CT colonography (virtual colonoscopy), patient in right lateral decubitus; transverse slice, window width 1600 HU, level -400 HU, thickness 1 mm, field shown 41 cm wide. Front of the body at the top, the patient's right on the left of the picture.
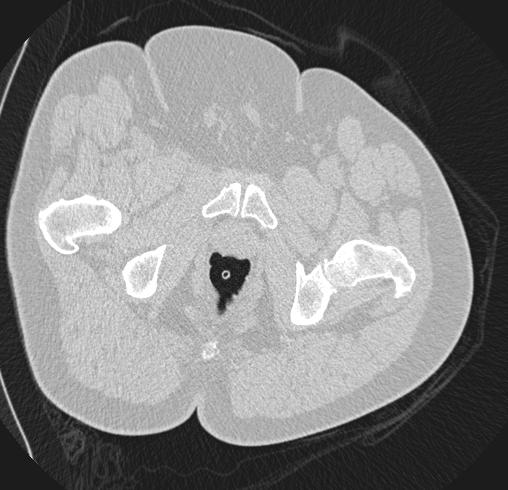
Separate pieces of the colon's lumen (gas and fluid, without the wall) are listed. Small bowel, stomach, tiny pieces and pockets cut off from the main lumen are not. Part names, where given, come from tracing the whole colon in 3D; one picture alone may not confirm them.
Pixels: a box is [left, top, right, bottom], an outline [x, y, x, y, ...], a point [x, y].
Level: about 18 cm below the iliac crests. One piece of colon lumen.
1. Rectum, near the midline: outline [213, 253, 218, 253, 222, 257, 233, 257, 238, 260, 247, 259, 249, 262, 249, 269, 240, 288, 237, 290, 237, 293, 231, 294, 230, 300, 228, 299, 225, 302, 225, 307, 222, 310, 218, 307, 220, 294, 210, 278, 212, 266, 210, 264, 210, 258]; 2.8 cm wide; no fluid.
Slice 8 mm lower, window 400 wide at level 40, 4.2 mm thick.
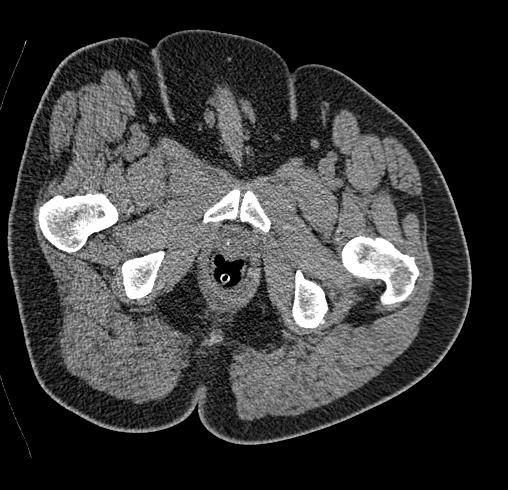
Colon lumen: one piece.
1. Rectum, near the midline: outline [217, 256, 221, 256, 223, 264, 229, 265, 236, 261, 241, 262, 240, 266, 236, 269, 237, 277, 234, 281, 231, 278, 232, 276, 226, 271, 223, 271, 218, 274, 218, 269, 220, 267, 216, 264]; 0.8 cm wide; gas only.